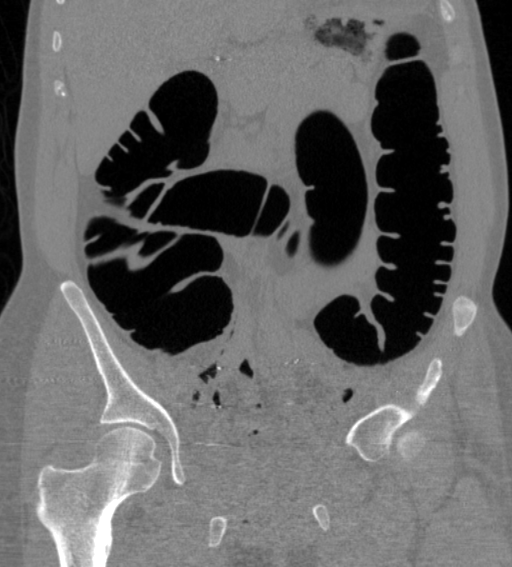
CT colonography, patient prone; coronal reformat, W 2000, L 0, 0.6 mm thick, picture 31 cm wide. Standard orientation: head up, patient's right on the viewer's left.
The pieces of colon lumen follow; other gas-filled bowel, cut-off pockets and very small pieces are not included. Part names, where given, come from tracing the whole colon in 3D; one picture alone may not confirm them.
Pixels: a box is [left, top, right, bottom], an outline [x, y, x, y, ...], a point [x, y].
The open lumen of the colon shows in 9 places.
| Part | Side | Place | Width | Content |
| --- | --- | --- | --- | --- |
| ascending colon near the cecum | on the patient's right | outline [98, 219, 109, 219, 116, 224, 134, 229, 135, 235, 172, 232, 174, 236, 149, 254, 140, 252, 145, 243, 145, 239, 142, 238, 131, 243, 122, 242, 110, 250, 90, 255, 87, 254, 86, 247, 99, 239, 101, 233, 98, 232, 87, 238, 86, 232, 93, 221] | 1.4 cm | filled with gas |
| cecum near the ascending colon | on the patient's right | outline [184, 235, 213, 237, 221, 249, 221, 260, 214, 270, 198, 270, 184, 276, 166, 293, 176, 294, 200, 277, 215, 276, 228, 288, 232, 307, 221, 333, 171, 353, 164, 347, 147, 347, 135, 341, 135, 328, 126, 329, 113, 317, 115, 314, 91, 286, 88, 271, 89, 267, 113, 260, 123, 260, 129, 272, 140, 271] | 3.4 cm | filled with gas |
| transverse colon near the right colic (hepatic) flexure | on the patient's right | outline [183, 72, 201, 73, 215, 92, 215, 114, 204, 159, 192, 167, 179, 167, 180, 160, 173, 159, 164, 167, 169, 174, 142, 180, 119, 197, 121, 202, 116, 202, 113, 196, 105, 194, 112, 187, 96, 178, 102, 161, 105, 157, 113, 160, 110, 151, 116, 144, 129, 152, 120, 142, 126, 132, 141, 142, 131, 127, 139, 112, 145, 113, 155, 131, 165, 134, 150, 101, 164, 83] | 3.6 cm | gas-filled, no fluid |
| transverse colon | on the patient's right | outline [153, 184, 163, 184, 158, 194, 142, 216, 132, 214, 132, 211, 129, 207, 130, 205, 138, 198, 142, 192] | 0.9 cm | gas-filled, no fluid |
| transverse colon | on the patient's right | [149, 171, 265, 235] | 3.7 cm | gas only |
| transverse colon | near the midline | outline [272, 187, 282, 189, 287, 196, 288, 207, 277, 226, 268, 234, 262, 234, 261, 232, 255, 231, 255, 228] | 1.3 cm | no fluid |
| sigmoid colon | on the patient's left | [296, 112, 366, 262] | 3.6 cm | gas-filled, no fluid |
| transverse colon near the left colic (splenic) flexure | on the patient's left | outline [412, 61, 423, 63, 431, 76, 434, 123, 440, 127, 435, 135, 447, 144, 448, 162, 438, 172, 447, 173, 451, 198, 436, 207, 447, 208, 442, 219, 454, 225, 453, 239, 439, 241, 452, 254, 433, 263, 448, 265, 449, 275, 431, 281, 445, 287, 432, 292, 441, 299, 438, 309, 422, 312, 431, 322, 424, 333, 414, 332, 419, 339, 411, 349, 383, 362, 348, 361, 322, 339, 315, 319, 334, 300, 349, 296, 358, 307, 352, 317, 363, 316, 375, 330, 378, 349, 385, 351, 386, 332, 372, 302, 378, 295, 390, 303, 395, 298, 380, 289, 376, 275, 381, 267, 398, 267, 382, 259, 378, 240, 401, 235, 377, 223, 379, 193, 396, 191, 378, 183, 377, 165, 395, 149, 382, 146, 372, 119, 379, 81, 393, 65] | 3.6 cm | gas only |
| left colic (splenic) flexure | on the patient's left | [387, 35, 418, 58] | 1.3 cm | gas only |